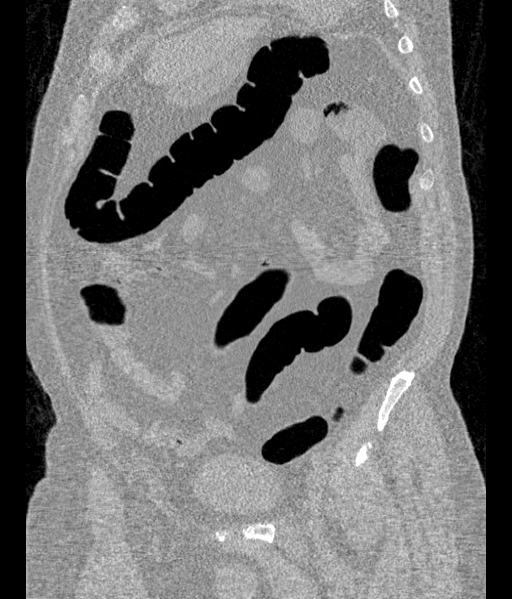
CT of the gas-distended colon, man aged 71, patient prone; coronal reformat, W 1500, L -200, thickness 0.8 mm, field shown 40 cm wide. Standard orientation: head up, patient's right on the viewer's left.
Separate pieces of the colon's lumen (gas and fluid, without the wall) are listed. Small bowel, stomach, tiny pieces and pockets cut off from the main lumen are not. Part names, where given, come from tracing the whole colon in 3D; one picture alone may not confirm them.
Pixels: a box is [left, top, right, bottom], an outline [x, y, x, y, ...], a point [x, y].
The open lumen of the colon shows in 8 places.
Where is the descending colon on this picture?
Descending colon near the sigmoid colon, on the patient's left, outline [397, 269, 415, 277, 419, 282, 421, 299, 407, 329, 390, 345, 380, 343, 383, 351, 380, 357, 371, 360, 359, 351, 360, 342, 379, 303, 386, 275], 3.2 cm wide, no fluid; on the patient's left, [374, 145, 417, 211], 2.8 cm wide, filled with gas.
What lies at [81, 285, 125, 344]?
Cecum, 2.7 cm wide, about 35% fluid, untagged (40 HU), fluid at [90, 314, 125, 344].
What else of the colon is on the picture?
Transverse colon near the left colic (splenic) flexure, on the patient's right, outline [288, 37, 323, 41, 328, 67, 308, 77, 297, 71, 301, 84, 271, 136, 193, 186, 152, 228, 112, 242, 80, 235, 65, 204, 96, 139, 107, 135, 100, 130, 106, 113, 127, 114, 133, 130, 123, 139, 130, 146, 119, 172, 97, 169, 115, 181, 111, 195, 94, 206, 100, 210, 113, 201, 123, 221, 120, 202, 136, 185, 154, 185, 149, 175, 159, 160, 176, 161, 170, 152, 175, 141, 186, 133, 193, 140, 192, 131, 205, 123, 216, 133, 211, 118, 223, 106, 246, 110, 237, 97, 244, 84, 256, 86, 247, 77, 253, 57], 3.5 cm wide, gas only.
Sigmoid colon, near the midline, outline [273, 270, 286, 273, 287, 280, 280, 297, 247, 334, 218, 344, 218, 324, 226, 309, 241, 289, 255, 281, 262, 273], 2.6 cm wide, filled with gas.
Sigmoid colon, on the patient's left, outline [331, 297, 343, 298, 349, 305, 350, 323, 344, 336, 315, 351, 307, 351, 302, 346, 256, 400, 248, 399, 249, 363, 273, 325, 299, 311, 318, 315, 319, 304], 2.8 cm wide, gas-filled, no fluid.
Sigmoid colon, on the patient's left, outline [314, 417, 319, 417, 325, 421, 326, 432, 321, 439, 308, 445, 304, 452, 295, 454, 294, 457, 282, 463, 270, 461, 263, 456, 264, 444, 275, 434], 2.2 cm wide, no fluid.
Junction of the sigmoid and descending colon, on the patient's left, [352, 358, 364, 372], 0.8 cm wide, no fluid.